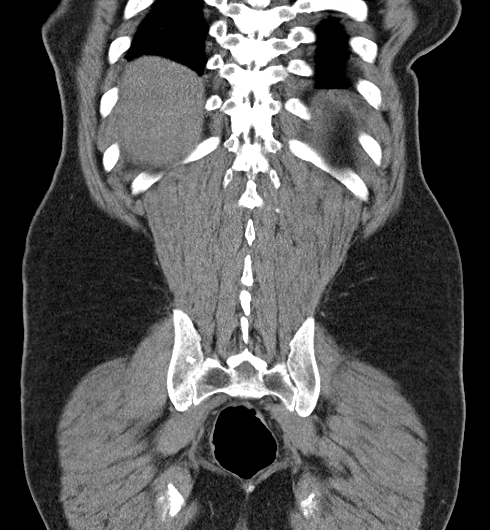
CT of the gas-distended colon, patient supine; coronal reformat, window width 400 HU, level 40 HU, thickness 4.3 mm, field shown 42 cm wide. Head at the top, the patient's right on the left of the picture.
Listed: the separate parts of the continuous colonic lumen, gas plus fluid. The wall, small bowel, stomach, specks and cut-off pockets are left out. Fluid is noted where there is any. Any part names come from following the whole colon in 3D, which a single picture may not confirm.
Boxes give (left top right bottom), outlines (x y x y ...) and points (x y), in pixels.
One piece of colon lumen.
1. Rectum, near the midline: (214 408 274 477); 4.7 cm wide.